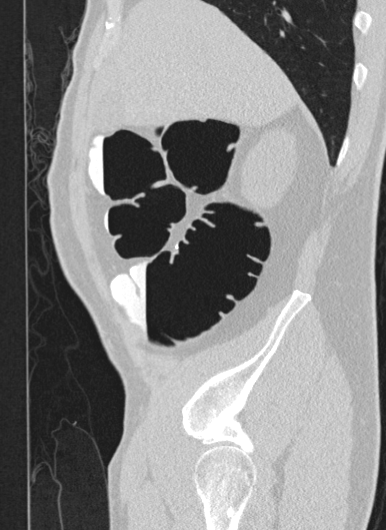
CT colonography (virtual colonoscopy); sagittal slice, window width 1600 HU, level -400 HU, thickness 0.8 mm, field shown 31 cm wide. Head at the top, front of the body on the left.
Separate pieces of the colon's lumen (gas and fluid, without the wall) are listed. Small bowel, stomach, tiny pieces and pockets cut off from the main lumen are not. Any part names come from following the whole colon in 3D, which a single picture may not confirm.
Positions are pixels; a box gives two corners and an outline is an SVG path.
Patient prone (lying on the front): fluid settles along the anterior wall.
The plane lies 9 cm right of the midline. The open lumen of the colon shows in 3 places.
Transverse colon at outline M121 130L149 142V148L162 160L165 178L149 187L171 185L184 194L183 216L168 224L167 240L150 256L122 257L115 248L122 235H113L109 229L111 208H139L135 201L146 194L142 191L131 198L112 199L93 185L88 173L93 140L98 136L109 138Z: 5.0 cm wide, fluid fills about 10%, tagged (450 HU), up to 15 mm deep, fluid at x1=88 y1=136 x2=106 y2=194. Stretch from the ascending colon to the cecum at outline M210 204H230L251 212L261 219L253 225L267 229L269 250L265 260L245 255L261 265L258 274L246 272L256 278L255 283L240 299L226 293L224 296L233 306L227 312L218 310L219 319L197 334L182 339L166 334L172 344L148 336L143 340L137 327L127 321L124 305L112 295L111 283L115 278H129L132 266L152 263L163 252H169L168 263L172 265L180 242L190 243L185 236L188 230H196L194 221L216 227L203 217L215 213L205 209Z: 5.9 cm wide, 15% of it is fluid, contrast-tagged, about 400 HU, up to 32 mm deep, fluid at x1=111 y1=262 x2=150 y2=340. Transverse colon running into the right colic (hepatic) flexure at x1=162 y1=119 x2=238 y2=194: 4.7 cm wide, no fluid.